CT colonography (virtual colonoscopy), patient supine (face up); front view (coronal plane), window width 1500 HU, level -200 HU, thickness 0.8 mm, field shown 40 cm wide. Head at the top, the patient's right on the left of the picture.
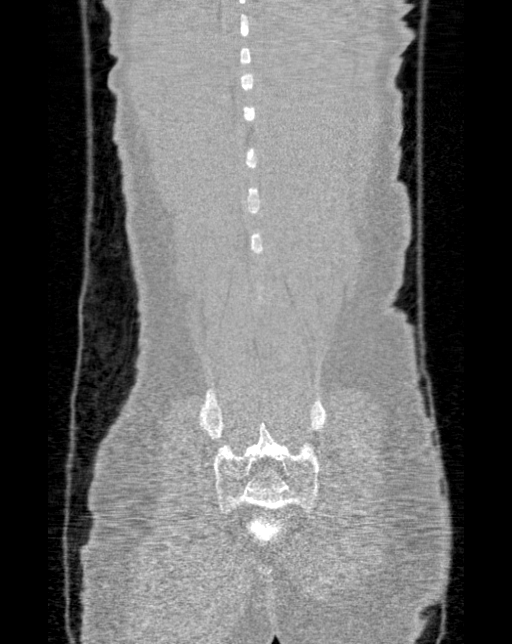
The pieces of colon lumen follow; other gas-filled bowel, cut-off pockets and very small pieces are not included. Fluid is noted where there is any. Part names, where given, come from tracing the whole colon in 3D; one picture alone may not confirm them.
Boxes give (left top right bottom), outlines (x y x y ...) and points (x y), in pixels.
One piece of colon lumen.
1. Rectum near the sigmoid colon, near the midline: (247 512 284 540); 1.5 cm wide; fluid-filled, almost no gas, tagged bright, near 570 HU.